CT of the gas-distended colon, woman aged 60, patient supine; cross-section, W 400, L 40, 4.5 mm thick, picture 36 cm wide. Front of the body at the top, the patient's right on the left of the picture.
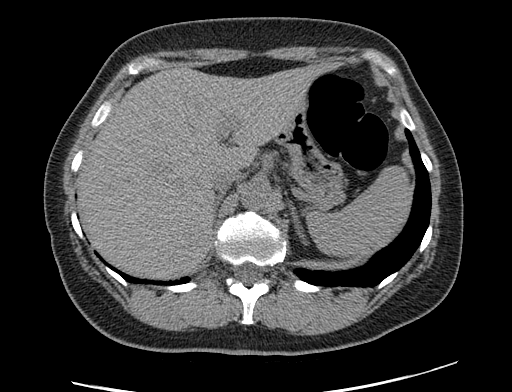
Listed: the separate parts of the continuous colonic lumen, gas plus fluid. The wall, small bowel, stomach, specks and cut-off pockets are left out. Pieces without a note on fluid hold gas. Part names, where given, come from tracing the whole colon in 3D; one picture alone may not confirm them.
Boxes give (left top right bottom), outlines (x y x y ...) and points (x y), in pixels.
The slice lies about 14 cm above the top of the iliac crests. The open lumen of the colon shows in one place.
1. Splenic flexure, on the patient's left: (309 77 386 168); 3.3 cm wide.